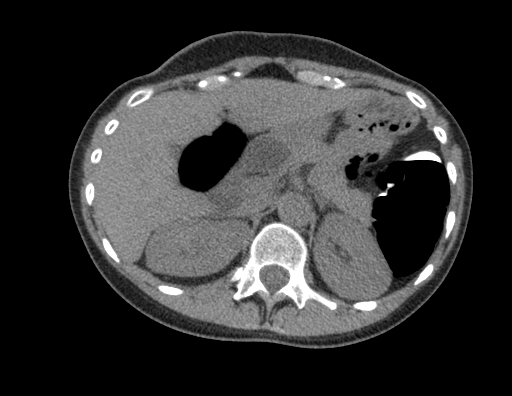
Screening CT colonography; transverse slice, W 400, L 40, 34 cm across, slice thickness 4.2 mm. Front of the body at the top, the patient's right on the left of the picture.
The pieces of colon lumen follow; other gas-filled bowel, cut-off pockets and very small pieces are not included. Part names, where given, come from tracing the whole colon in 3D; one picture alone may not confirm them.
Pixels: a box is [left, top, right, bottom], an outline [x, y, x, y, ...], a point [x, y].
The fluid lies against the front wall of the bowel, so the patient is prone (face down).
Height: about 14 cm above the top of the iliac crests. The open lumen of the colon shows in 2 places.
1. Colonic loop, on the patient's right: outline [227, 127, 238, 135, 237, 153, 215, 179, 206, 185, 189, 184, 182, 169, 189, 149, 205, 139, 215, 141, 217, 135]; 2.6 cm wide; gas only.
2. Colonic loop, on the patient's left: [374, 153, 447, 273]; 4.1 cm wide; 5% of it is fluid, contrast-tagged, about 810 HU, up to 9 mm deep, fluid at [404, 153, 441, 165].